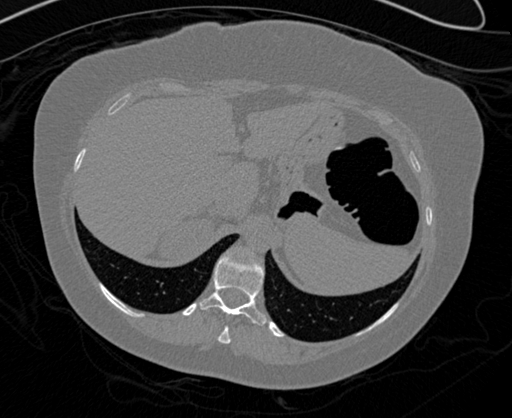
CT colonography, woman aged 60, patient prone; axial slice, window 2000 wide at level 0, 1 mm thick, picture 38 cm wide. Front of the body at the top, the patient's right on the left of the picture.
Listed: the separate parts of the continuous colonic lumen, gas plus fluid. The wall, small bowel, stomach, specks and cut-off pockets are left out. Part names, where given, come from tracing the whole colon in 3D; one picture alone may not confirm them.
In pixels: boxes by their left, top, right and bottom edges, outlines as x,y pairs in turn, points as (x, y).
Height: about 15 cm above the top of the iliac crests. The open lumen of the colon shows in one place.
1. Splenic flexure, on the patient's left: outline (369,138,385,141,387,146,383,148,391,157,391,166,376,175,392,172,415,201,418,218,406,243,369,238,359,224,360,217,352,215,358,208,346,210,349,203,340,204,330,193,326,179,331,170,327,166,330,154); 4.3 cm wide; gas only.
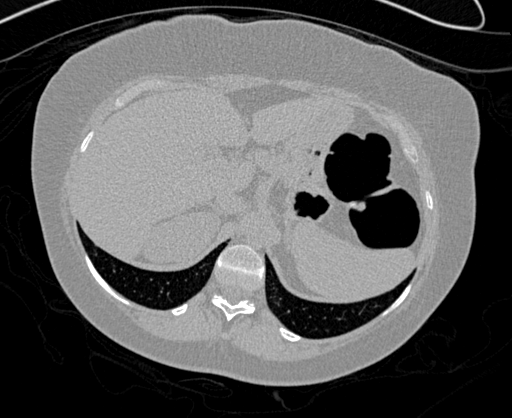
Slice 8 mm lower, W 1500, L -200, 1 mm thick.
The open lumen of the colon shows in one place.
1. Splenic flexure running into the transverse colon, on the patient's left: outline (344,134,363,141,368,134,377,134,387,141,390,150,385,179,390,183,364,196,376,197,401,189,411,197,419,221,410,244,371,247,358,236,349,212,362,212,366,201,338,198,328,185,325,171,327,156,335,152,331,150,333,143); 4.1 cm wide; gas-filled, no fluid.
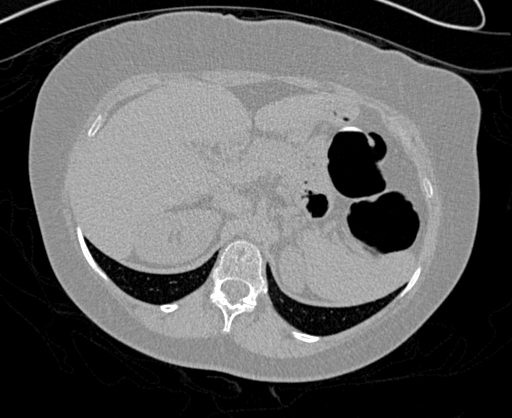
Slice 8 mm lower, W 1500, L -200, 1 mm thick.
Colon lumen: 2 pieces.
1. Splenic flexure running into the transverse colon, on the patient's left: (l=328, t=132, r=385, b=197); 3.4 cm wide; gas-filled; some tagged residue lies along the wall.
2. Descending colon near the splenic flexure, on the patient's left: (l=347, t=192, r=418, b=252); 4.0 cm wide; gas only.